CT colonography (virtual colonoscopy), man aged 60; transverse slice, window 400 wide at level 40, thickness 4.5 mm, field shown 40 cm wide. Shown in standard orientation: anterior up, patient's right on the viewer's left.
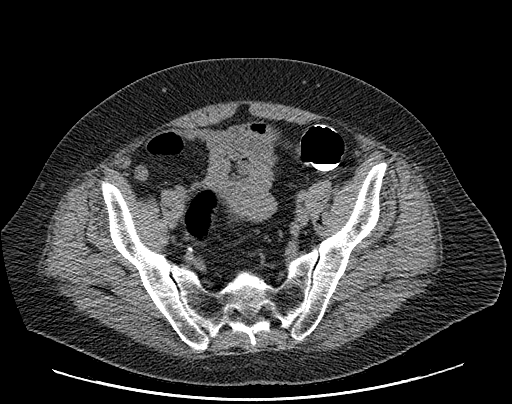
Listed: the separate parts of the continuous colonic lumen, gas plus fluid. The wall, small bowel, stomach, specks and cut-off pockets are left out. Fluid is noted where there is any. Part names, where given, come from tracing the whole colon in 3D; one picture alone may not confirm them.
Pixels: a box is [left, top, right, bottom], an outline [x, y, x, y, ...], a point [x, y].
Patient supine (face up): fluid settles along the posterior wall.
Level: about 8 cm below the iliac crests. Colon lumen: 2 pieces.
1. Sigmoid colon, on the patient's right: outline [204, 197, 206, 197, 210, 201, 210, 205, 208, 206, 209, 208, 206, 212, 206, 226, 198, 233, 195, 233, 189, 229, 187, 224, 188, 223, 186, 222, 187, 215, 192, 210, 192, 208, 196, 206, 196, 202]; 1.6 cm wide.
2. Sigmoid colon, on the patient's left: [302, 127, 342, 169]; 3.0 cm wide; fluid fills about 15%, tagged (1510 HU), up to 8 mm deep, fluid at [308, 160, 337, 169].